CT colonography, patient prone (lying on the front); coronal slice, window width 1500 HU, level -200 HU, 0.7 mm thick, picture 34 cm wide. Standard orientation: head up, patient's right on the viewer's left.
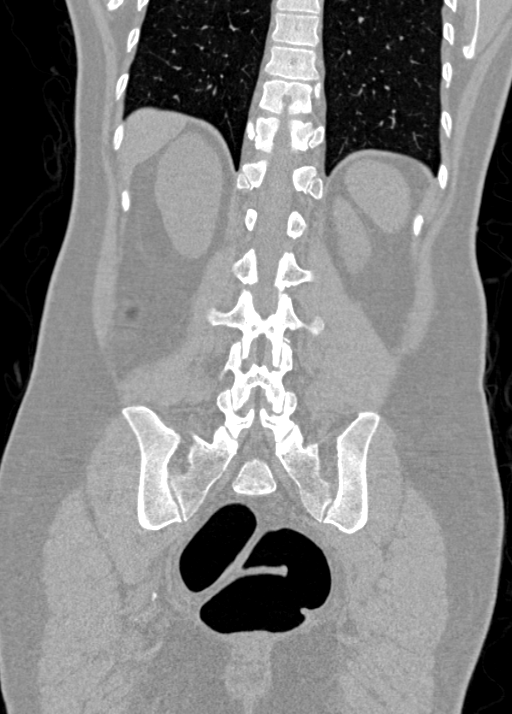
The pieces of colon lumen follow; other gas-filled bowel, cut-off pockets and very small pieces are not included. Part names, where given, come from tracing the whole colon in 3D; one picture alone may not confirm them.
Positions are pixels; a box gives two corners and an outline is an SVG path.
Colon lumen: 2 pieces.
1. Sigmoid colon, on the patient's right: outline M231 504L248 508L255 520L254 529L213 582L200 590H192L180 571L183 551L212 515Z; 2.9 cm wide; no fluid.
2. Rectum near the sigmoid colon, across the midline: outline M282 529L300 533L321 550L330 578L324 601L317 607H300L303 619L287 630L221 632L211 628L201 618V608L235 580L259 574L287 576L285 564L244 566L266 533Z; 3.7 cm wide; gas-filled, no fluid.